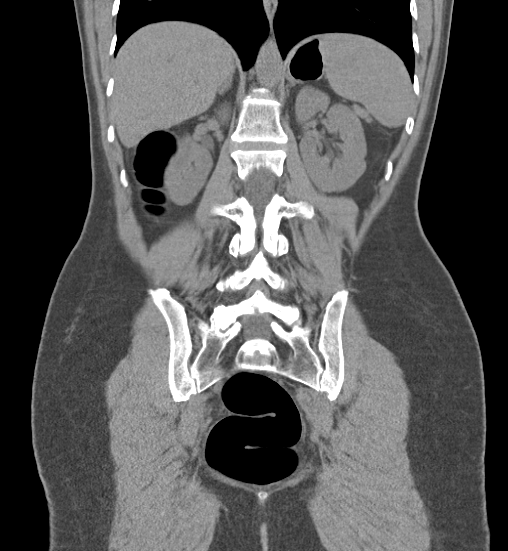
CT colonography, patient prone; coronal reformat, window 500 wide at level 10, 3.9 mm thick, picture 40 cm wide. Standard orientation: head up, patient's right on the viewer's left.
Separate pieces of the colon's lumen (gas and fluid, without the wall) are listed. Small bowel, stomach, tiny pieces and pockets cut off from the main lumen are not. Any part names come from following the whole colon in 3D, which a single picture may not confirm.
In pixels: boxes by their left, top, right and bottom edges, outlines as x,y pairs in turn, points as (x, y).
3 separate pieces of colon lumen.
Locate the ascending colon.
Hepatic flexure running into the ascending colon, on the patient's right, (l=136, t=133, r=171, b=185), 2.3 cm wide, filled with gas; on the patient's right, (l=147, t=190, r=159, b=202), 0.8 cm wide, filled with gas.
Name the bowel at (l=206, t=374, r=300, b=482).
Stretch from the rectum to the sigmoid colon, 3.1 cm wide, gas only.